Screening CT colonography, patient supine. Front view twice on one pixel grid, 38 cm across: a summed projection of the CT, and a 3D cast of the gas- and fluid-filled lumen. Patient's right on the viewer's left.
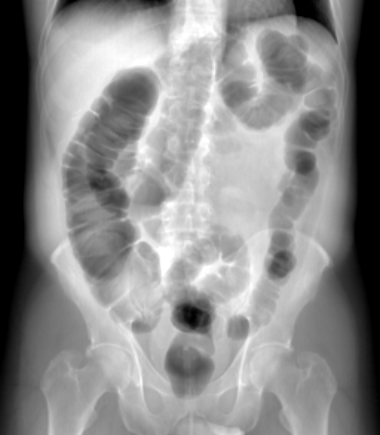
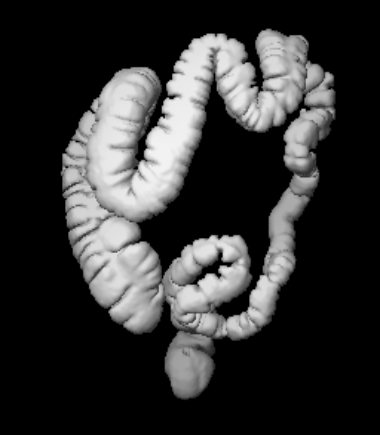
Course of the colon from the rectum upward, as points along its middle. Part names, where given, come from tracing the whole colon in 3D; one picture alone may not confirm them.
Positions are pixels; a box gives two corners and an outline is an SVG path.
Rectum: (x=179, y=389), (x=185, y=356), (x=201, y=328), (x=197, y=322).
Rectosigmoid region: (x=197, y=322), (x=198, y=313), (x=189, y=299).
Sigmoid colon: (x=189, y=299), (x=177, y=275), (x=192, y=262), (x=223, y=246), (x=237, y=276), (x=204, y=297), (x=183, y=312), (x=213, y=325), (x=246, y=328), (x=265, y=298), (x=282, y=266).
Junction of the sigmoid and descending colon: (x=282, y=266), (x=274, y=269), (x=283, y=241), (x=280, y=226).
Descending colon: (x=280, y=226), (x=298, y=193), (x=305, y=166), (x=298, y=143), (x=314, y=123), (x=316, y=97), (x=293, y=69), (x=286, y=62).
Splenic flexure: (x=286, y=62), (x=277, y=48), (x=285, y=79).
Transverse colon: (x=285, y=79), (x=266, y=111), (x=239, y=102), (x=231, y=63), (x=202, y=53), (x=191, y=89), (x=182, y=127), (x=169, y=162), (x=150, y=197), (x=120, y=191), (x=111, y=153), (x=119, y=114), (x=122, y=105).
Hepatic flexure: (x=122, y=105), (x=134, y=87), (x=126, y=113).
Ascending colon: (x=126, y=113), (x=99, y=142), (x=82, y=177), (x=96, y=207), (x=99, y=236).
Cecum-ascending junction: (x=99, y=236), (x=114, y=257).
Cecum: (x=114, y=257), (x=136, y=287).
Length along the centre, lowest rectum to cecum: 178 cm. Lumen volume: 1,860 mL gas, 150 mL fluid. The lumen is widest in the transverse colon (4.2 cm). The splenic flexure is 18 cm and the hepatic flexure 14 cm above the top of the iliac crests.